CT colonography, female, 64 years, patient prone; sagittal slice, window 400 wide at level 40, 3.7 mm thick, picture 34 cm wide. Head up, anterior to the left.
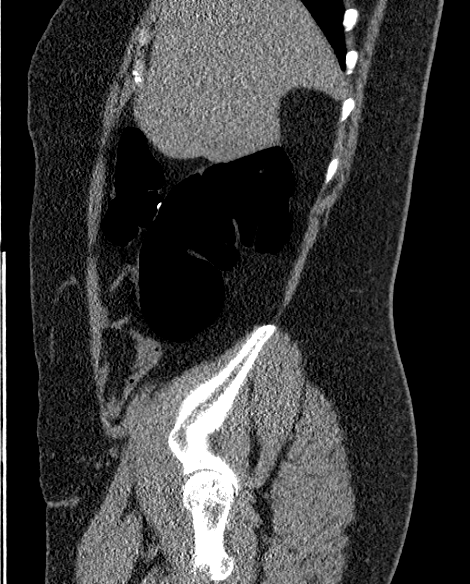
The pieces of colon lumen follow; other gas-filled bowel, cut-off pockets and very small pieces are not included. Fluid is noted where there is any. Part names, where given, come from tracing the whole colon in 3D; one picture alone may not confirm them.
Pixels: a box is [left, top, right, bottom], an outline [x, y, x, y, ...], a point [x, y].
The plane lies 11 cm right of the midline. The open lumen of the colon shows in 3 places.
Transverse colon at outline [132, 129, 139, 133, 148, 154, 159, 166, 163, 180, 157, 187, 143, 190, 160, 198, 148, 222, 142, 225, 135, 222, 136, 231, 131, 238, 125, 243, 117, 243, 108, 237, 103, 221, 119, 194, 119, 154, 125, 134]: 2.8 cm wide. Hepatic flexure and cecum, joined on this picture at outline [267, 150, 269, 154, 254, 169, 255, 173, 266, 177, 282, 153, 288, 161, 292, 184, 284, 213, 265, 251, 257, 245, 262, 221, 252, 224, 246, 244, 235, 216, 229, 219, 233, 241, 221, 243, 234, 253, 229, 267, 222, 268, 196, 247, 186, 246, 186, 255, 204, 261, 219, 273, 222, 301, 210, 322, 187, 338, 164, 337, 143, 310, 142, 291, 137, 288, 132, 268, 165, 200, 190, 178, 202, 178, 207, 170, 226, 167]: 5.7 cm wide, a trace of fluid. Hepatic flexure at [275, 221, 289, 249]: 0.4 cm wide.